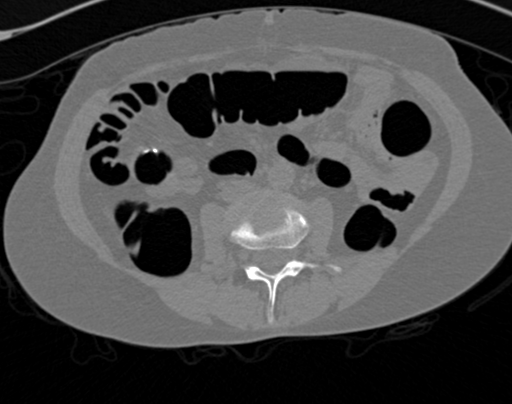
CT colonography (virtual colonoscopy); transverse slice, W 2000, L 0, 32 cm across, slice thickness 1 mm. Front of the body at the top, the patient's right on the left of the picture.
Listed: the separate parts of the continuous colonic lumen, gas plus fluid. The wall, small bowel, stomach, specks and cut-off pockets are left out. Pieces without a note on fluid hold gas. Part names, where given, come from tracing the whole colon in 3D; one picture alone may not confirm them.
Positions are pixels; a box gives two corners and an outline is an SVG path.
The fluid lies against the front wall of the bowel, so the patient is prone (face down).
The slice lies about 4 cm above the top of the iliac crests. 7 separate pieces of colon lumen.
| Part | Side | Place | Width | Content |
| --- | --- | --- | --- | --- |
| ascending colon | on the patient's right | x1=116 y1=203 x2=133 y2=226 | 0.9 cm | gas |
| ascending colon near the hepatic flexure | on the patient's right | x1=124 y1=205 x2=190 y2=275 | 3.1 cm | gas |
| transverse colon near the hepatic flexure | on the patient's right | x1=136 y1=153 x2=170 y2=183 | 1.8 cm | gas |
| transverse colon | across the midline | outline M295 63L338 68L340 71H321L345 76L342 95L320 112L305 115L299 107L293 119L275 124H265L257 118L248 122L243 119L241 108L236 120L227 121L220 114L219 121L218 111L213 107L210 116L214 127L204 137L190 134L169 111L171 92L193 75L207 76L214 99L215 73L265 72L274 81L280 72L314 71L282 69L285 64Z | 2.9 cm | about 5% fluid, not tagged, about 0 HU, up to 6 mm deep, fluid at x1=282 y1=63 x2=340 y2=71 |
| transverse colon | near the midline | x1=219 y1=63 x2=265 y2=71 | 0.5 cm | filled with fluid, not tagged, about -10 HU |
| descending colon | on the patient's left | x1=344 y1=205 x2=395 y2=250 | 2.2 cm | gas |
| transverse colon | on the patient's left | x1=382 y1=101 x2=429 y2=155 | 2.9 cm | gas |